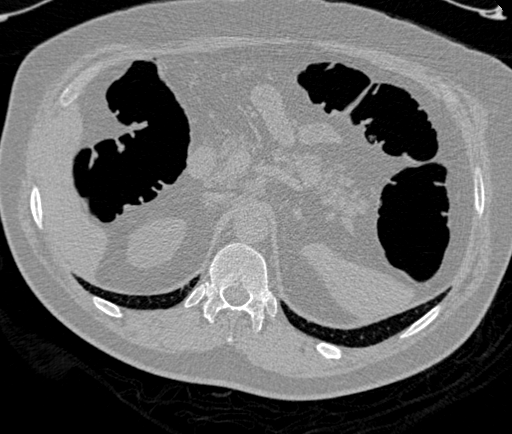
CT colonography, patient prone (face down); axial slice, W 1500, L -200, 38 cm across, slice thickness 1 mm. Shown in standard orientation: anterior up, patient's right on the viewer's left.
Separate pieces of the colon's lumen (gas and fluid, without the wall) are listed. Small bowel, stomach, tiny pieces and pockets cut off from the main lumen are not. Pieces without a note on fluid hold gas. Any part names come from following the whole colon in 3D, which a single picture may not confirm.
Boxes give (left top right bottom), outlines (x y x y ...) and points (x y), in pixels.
The slice lies about 15 cm above the top of the iliac crests. 4 separate pieces of colon lumen.
1. Transverse colon running into the hepatic flexure, on the patient's right: outline (135 61 154 64 159 80 182 109 189 137 185 166 171 183 158 179 160 189 150 187 156 193 153 198 144 201 139 195 140 203 126 202 121 213 116 212 110 221 102 221 91 211 89 198 76 187 75 159 81 150 90 149 89 170 99 156 95 149 98 143 111 139 120 154 125 144 119 138 126 134 134 138 134 131 149 125 146 119 129 124 119 120 120 111 112 111 106 96 110 86); 4.1 cm wide.
2. Transverse colon, on the patient's left: outline (321 63 328 63 323 69 325 71 332 69 336 64 359 71 368 78 369 83 342 109 332 108 327 112 324 108 326 102 324 100 313 102 308 90 298 81 299 75 305 72 308 66); 2.8 cm wide.
3. Left colic (splenic) flexure running into the transverse colon, on the patient's left: outline (374 84 372 95 382 84 399 88 416 102 418 111 426 114 426 120 435 132 437 148 433 156 421 160 406 151 399 155 390 154 383 149 384 139 378 141 375 134 369 134 368 139 366 137 366 125 374 119 371 116 354 123 352 111); 3.4 cm wide.
4. Descending colon near the left colic (splenic) flexure, on the patient's left: (377 163 448 280); 4.9 cm wide.